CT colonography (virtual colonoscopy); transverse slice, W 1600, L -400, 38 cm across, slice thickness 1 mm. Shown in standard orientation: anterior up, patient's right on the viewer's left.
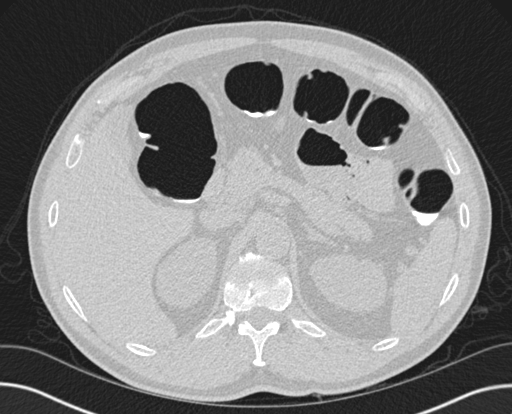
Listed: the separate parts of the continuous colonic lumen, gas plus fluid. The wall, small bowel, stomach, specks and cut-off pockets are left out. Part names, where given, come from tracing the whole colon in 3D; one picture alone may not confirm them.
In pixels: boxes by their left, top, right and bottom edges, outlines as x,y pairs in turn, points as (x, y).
The fluid lies against the back wall of the bowel, so the patient is supine (face up).
Level: about 13 cm above the top of the iliac crests. Colon lumen: 7 pieces.
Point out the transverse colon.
Near the midline, (l=225, t=62, r=282, b=116), 3.7 cm wide, about 5% fluid, tagged bright, near 800 HU, up to 6 mm deep, fluid at (l=244, t=109, r=273, b=116); on the patient's left, (l=294, t=70, r=347, b=122), 3.2 cm wide, filled with gas; on the patient's left, outline (359,90,366,90,369,93,355,114,351,123,349,124,347,119,349,105,352,97), 0.9 cm wide, filled with gas; on the patient's left, (l=357, t=97, r=408, b=149), 2.8 cm wide, almost all gas.
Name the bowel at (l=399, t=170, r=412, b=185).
Descending colon near the splenic flexure, 0.8 cm wide, gas only.
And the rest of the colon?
Right colic (hepatic) flexure, on the patient's right, (l=136, t=83, r=216, b=202), 4.6 cm wide, under 5% fluid, tagged bright, near 420 HU, up to 4 mm deep, fluid at (l=138, t=131, r=149, b=136) and (l=174, t=198, r=199, b=202).
Descending colon, on the patient's left, (l=411, t=170, r=452, b=224), 2.5 cm wide, fluid fills about 15%, tagged (1100 HU), up to 13 mm deep, fluid at (l=412, t=208, r=437, b=224).